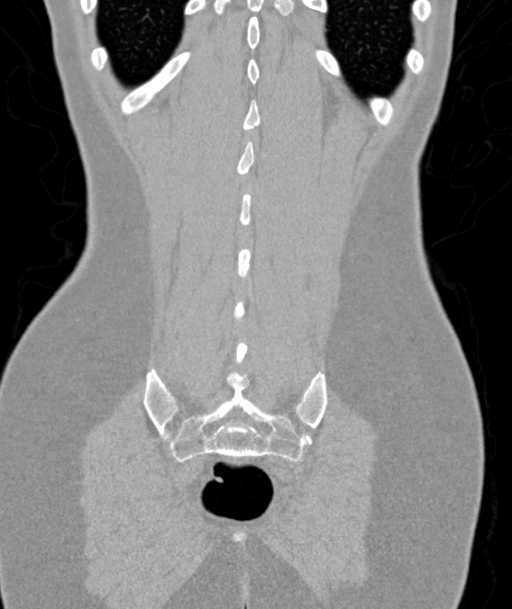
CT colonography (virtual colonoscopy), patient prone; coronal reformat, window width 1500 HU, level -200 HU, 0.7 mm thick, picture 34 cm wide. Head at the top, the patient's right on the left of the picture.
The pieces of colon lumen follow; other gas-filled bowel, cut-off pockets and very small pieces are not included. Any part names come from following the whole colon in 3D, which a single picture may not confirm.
Boxes give (left top right bottom), outlines (x y x y ...) and points (x y), in pixels.
One piece of colon lumen.
1. Rectum near the sigmoid colon, near the midline: (202 463 272 519); 3.3 cm wide; no fluid.